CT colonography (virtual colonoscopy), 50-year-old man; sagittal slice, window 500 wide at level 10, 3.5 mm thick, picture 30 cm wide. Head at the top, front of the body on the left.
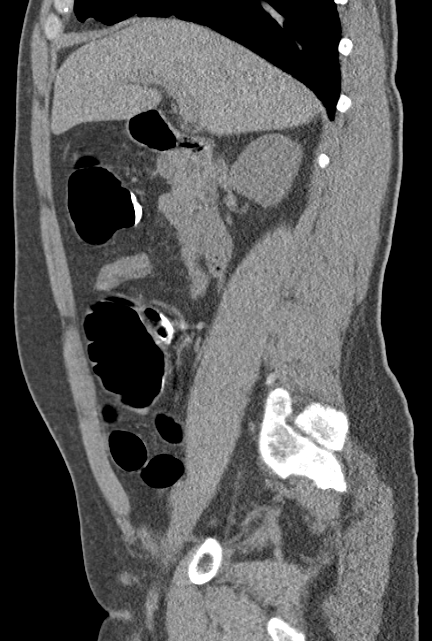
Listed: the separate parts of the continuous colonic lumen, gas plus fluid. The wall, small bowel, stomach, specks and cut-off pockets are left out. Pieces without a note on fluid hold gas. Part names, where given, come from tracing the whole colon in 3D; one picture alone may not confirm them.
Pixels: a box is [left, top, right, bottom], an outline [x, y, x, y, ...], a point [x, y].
Position: supine (lying on the back), as the fluid layers on the posterior side.
The plane lies 5 cm right of the midline. The open lumen of the colon shows in 2 places.
| Part | Place | Width | Content |
| --- | --- | --- | --- |
| transverse colon | [69, 168, 141, 242] | 3.9 cm | fluid fills about 5%, contrast-tagged, about 1150 HU, up to 8 mm deep, fluid at [130, 194, 141, 222] |
| cecum | [86, 303, 162, 405] | 4.1 cm | gas |